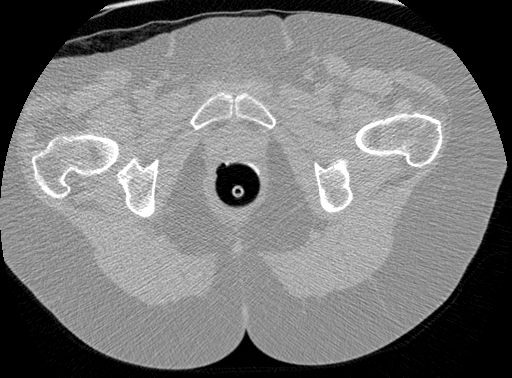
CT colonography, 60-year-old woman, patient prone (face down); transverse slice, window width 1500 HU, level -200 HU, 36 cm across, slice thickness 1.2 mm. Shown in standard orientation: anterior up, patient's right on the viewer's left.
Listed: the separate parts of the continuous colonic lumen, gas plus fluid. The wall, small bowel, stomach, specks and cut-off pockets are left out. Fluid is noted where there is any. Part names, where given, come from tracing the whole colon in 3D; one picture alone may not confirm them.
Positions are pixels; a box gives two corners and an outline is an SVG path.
Level: about 16 cm below the iliac crests. One piece of colon lumen.
1. Rectum, near the midline: x1=216 y1=164 x2=258 y2=204; 2.8 cm wide; gas, with bright residue at its wall.